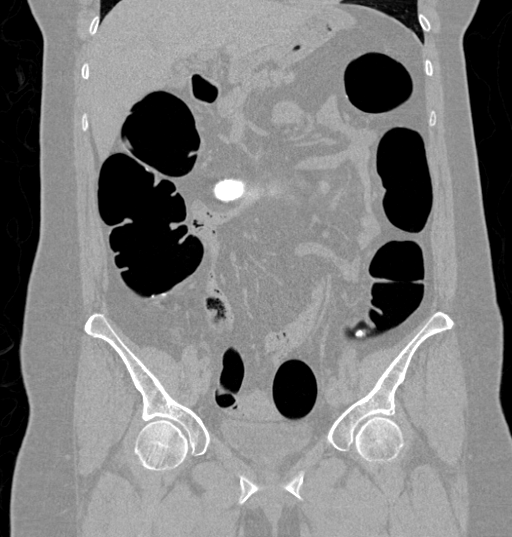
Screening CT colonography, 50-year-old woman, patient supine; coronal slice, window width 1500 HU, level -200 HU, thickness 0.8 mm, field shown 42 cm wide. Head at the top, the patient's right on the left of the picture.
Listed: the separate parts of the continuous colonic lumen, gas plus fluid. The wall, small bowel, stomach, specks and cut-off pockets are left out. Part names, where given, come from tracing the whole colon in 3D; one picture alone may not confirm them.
Pixels: a box is [left, top, right, bottom], an outline [x, y, x, y, ...], a point [x, y].
7 separate pieces of colon lumen.
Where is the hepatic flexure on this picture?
On the patient's right, [122, 92, 199, 175], 5.5 cm wide, no fluid.
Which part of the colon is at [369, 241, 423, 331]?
Descending colon near the sigmoid colon, 3.3 cm wide, gas only.
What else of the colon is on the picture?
Ascending colon, on the patient's right, outline [118, 153, 152, 173, 153, 187, 161, 180, 173, 184, 169, 195, 178, 193, 185, 215, 182, 220, 170, 221, 169, 229, 186, 226, 177, 244, 191, 235, 202, 247, 200, 261, 190, 274, 168, 289, 150, 295, 127, 285, 121, 273, 129, 267, 116, 264, 115, 257, 120, 251, 110, 245, 113, 229, 133, 220, 126, 216, 108, 224, 99, 210, 100, 172, 104, 162], 4.6 cm wide, gas-filled, no fluid.
Transverse colon, on the patient's right, [213, 178, 244, 202], 1.9 cm wide, filled with fluid, contrast-tagged, about 1250 HU.
Sigmoid colon, on the patient's left, [273, 360, 316, 417], 3.6 cm wide, gas-filled, no fluid.
Descending colon, on the patient's left, [345, 53, 411, 112], 4.8 cm wide, gas-filled, no fluid.
Descending colon, on the patient's left, [377, 128, 431, 231], 4.1 cm wide, no fluid.